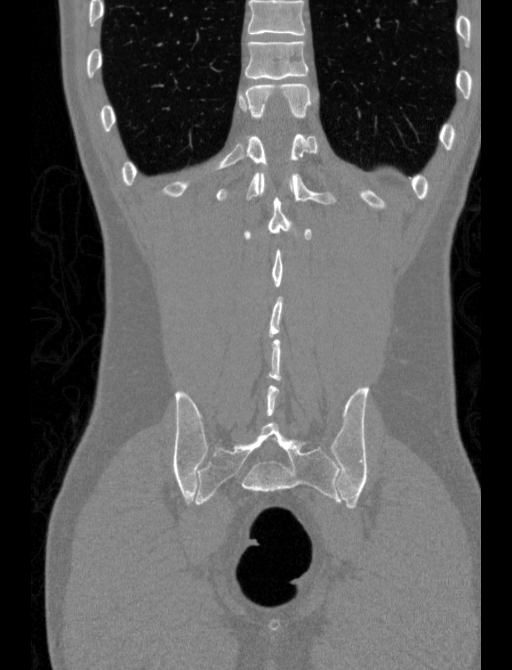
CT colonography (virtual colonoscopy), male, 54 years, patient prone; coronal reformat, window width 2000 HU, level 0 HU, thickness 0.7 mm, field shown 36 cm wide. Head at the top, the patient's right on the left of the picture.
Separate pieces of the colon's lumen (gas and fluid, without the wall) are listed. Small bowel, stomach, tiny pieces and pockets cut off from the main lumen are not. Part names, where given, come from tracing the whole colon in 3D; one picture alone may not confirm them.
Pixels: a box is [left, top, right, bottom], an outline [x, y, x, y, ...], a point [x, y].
The open lumen of the colon shows in one place.
| Part | Side | Place | Width | Content |
| --- | --- | --- | --- | --- |
| rectum | near the midline | [237, 508, 310, 605] | 3.7 cm | gas-filled, no fluid |